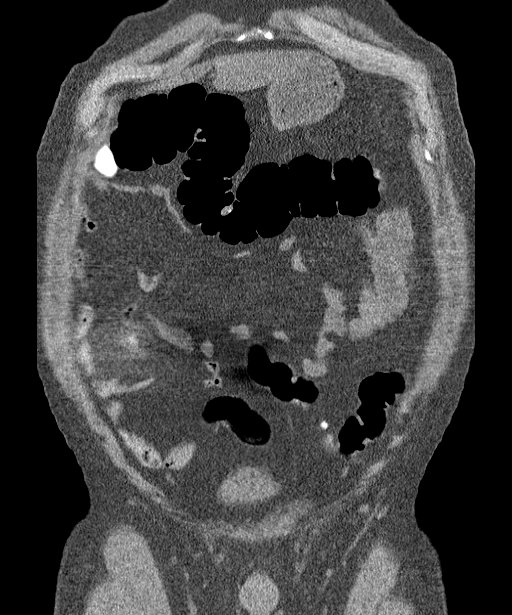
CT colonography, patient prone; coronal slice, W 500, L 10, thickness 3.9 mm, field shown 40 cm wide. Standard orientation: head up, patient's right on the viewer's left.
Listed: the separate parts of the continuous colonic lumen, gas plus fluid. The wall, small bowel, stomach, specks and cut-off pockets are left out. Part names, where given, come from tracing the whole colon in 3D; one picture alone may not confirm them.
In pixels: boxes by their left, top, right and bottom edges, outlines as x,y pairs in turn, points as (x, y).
The open lumen of the colon shows in 5 places.
Transverse colon near the hepatic flexure, on the patient's right, at (l=95, t=148, r=115, b=175): 1.4 cm wide, fluid-filled, almost no gas, contrast-tagged, about 1080 HU. Transverse colon, across the midline, at outline (193,84,203,89,204,102,215,94,238,100,247,127,242,162,221,177,230,181,222,193,232,195,219,209,221,217,242,202,237,191,253,169,274,164,289,170,294,160,307,156,326,162,332,181,337,163,364,159,377,201,370,205,365,198,364,212,354,214,342,213,336,199,333,214,311,216,298,201,298,214,288,209,282,230,263,235,255,227,248,242,230,242,220,229,205,232,201,220,188,219,187,204,179,199,180,185,192,179,184,165,203,159,189,154,195,143,208,140,198,136,202,127,196,126,191,142,181,150,176,146,166,162,157,162,150,151,143,169,118,165,111,145,128,101,148,95,169,100,172,91): 4.4 cm wide, gas-filled, no fluid. Sigmoid colon, near the midline, at outline (221,398,237,399,253,413,265,427,264,440,261,442,248,442,224,418,211,415,211,404): 1.9 cm wide, part gas, part fluid. Sigmoid colon, near the midline, at outline (256,357,269,363,284,365,291,374,291,381,295,383,301,378,307,385,310,385,315,393,308,399,293,395,291,397,278,395,270,385,261,382,253,376,250,369): 1.9 cm wide, a trace of fluid. Sigmoid colon near the descending colon, on the patient's left, at outline (377,374,397,375,401,383,400,389,393,391,390,402,386,397,383,400,381,407,383,423,378,431,370,436,365,433,359,441,362,447,345,448,340,436,348,421,354,419,360,428,366,425,362,415,358,412,364,403,359,394,361,384): 2.1 cm wide, gas-filled, no fluid.